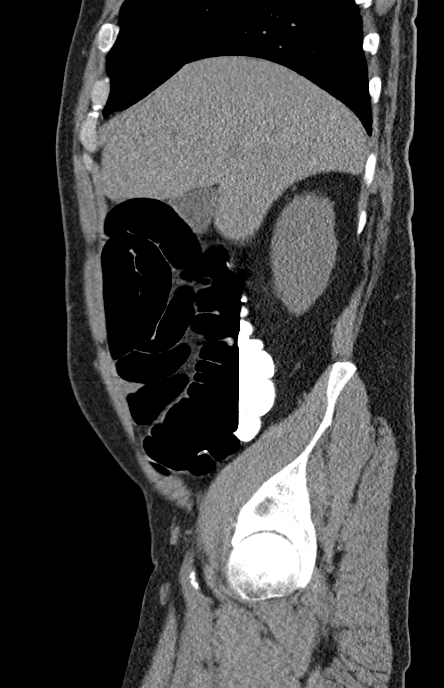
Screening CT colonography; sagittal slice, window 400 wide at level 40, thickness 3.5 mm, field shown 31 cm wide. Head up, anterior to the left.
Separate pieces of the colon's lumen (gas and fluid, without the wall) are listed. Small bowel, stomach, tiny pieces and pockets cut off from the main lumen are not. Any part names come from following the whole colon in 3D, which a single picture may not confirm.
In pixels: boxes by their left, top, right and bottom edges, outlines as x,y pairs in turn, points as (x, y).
Position: supine (face up), as the fluid layers on the back side.
The plane lies 10 cm right of the midline. Colon lumen: one piece.
1. Ascending colon near the cecum: outline (207,260,235,278,237,324,242,321,247,340,261,343,260,350,270,356,274,396,249,440,220,458,202,447,194,457,207,456,205,470,175,469,151,457,146,439,164,444,152,430,171,427,168,412,182,400,194,400,188,392,192,384,209,385,195,378,205,374,197,369,200,361,226,366,203,357,204,347,222,343,232,349,239,341,231,334,211,337,194,325,199,314,227,313,201,310,202,295,217,285,220,270,191,271); 4.6 cm wide; fluid fills about 25%, tagged bright, near 1060 HU, up to 31 mm deep, fluid at (l=231, t=321, r=274, b=442).